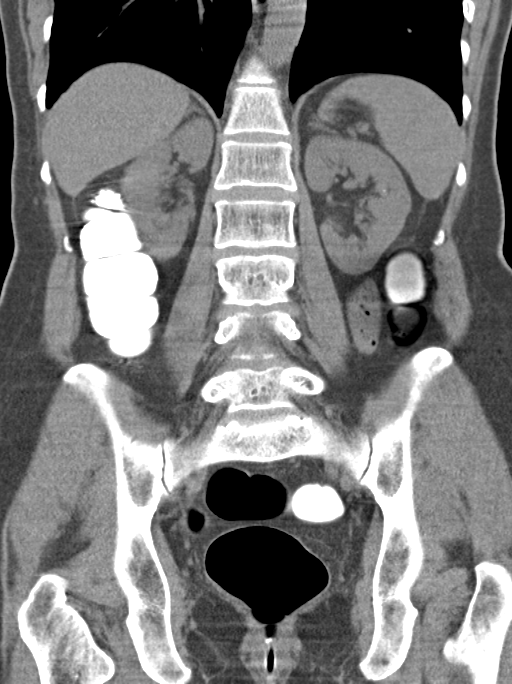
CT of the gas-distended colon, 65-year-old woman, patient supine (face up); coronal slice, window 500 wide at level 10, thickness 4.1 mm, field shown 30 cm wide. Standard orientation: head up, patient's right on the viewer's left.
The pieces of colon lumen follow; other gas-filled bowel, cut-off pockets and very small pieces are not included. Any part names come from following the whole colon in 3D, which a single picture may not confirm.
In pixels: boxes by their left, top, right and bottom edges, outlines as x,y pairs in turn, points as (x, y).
Colon lumen: 5 pieces.
1. Ascending colon near the cecum, on the patient's right: (l=80, t=194, r=157, b=355); 3.7 cm wide; fluid-filled, almost no gas, tagged (1020 HU).
2. Upper rectum or lowest sigmoid colon, near the midline: (l=207, t=471, r=282, b=518); 2.7 cm wide; gas-filled, no fluid.
3. Rectum, near the midline: (l=207, t=528, r=326, b=619); 4.5 cm wide; gas only.
4. Sigmoid colon, on the patient's left: (l=292, t=486, r=341, b=521); 2.0 cm wide; fluid-filled, almost no gas, tagged bright, near 860 HU.
5. Descending colon, on the patient's left: (l=385, t=251, r=424, b=339); 2.3 cm wide; both gas and fluid.